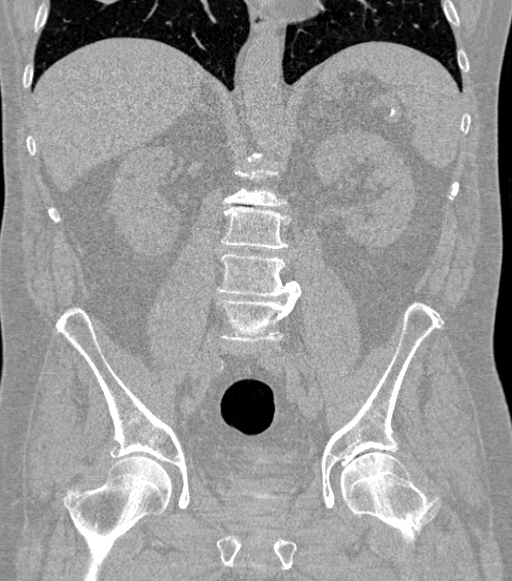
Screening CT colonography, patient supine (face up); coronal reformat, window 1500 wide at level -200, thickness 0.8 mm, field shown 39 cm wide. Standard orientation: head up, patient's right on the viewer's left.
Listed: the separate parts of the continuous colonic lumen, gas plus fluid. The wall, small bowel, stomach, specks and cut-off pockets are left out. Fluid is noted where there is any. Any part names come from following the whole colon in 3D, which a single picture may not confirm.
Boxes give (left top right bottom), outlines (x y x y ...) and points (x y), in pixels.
Colon lumen: one piece.
1. Sigmoid colon, near the midline: (221 379 274 434); 3.8 cm wide.